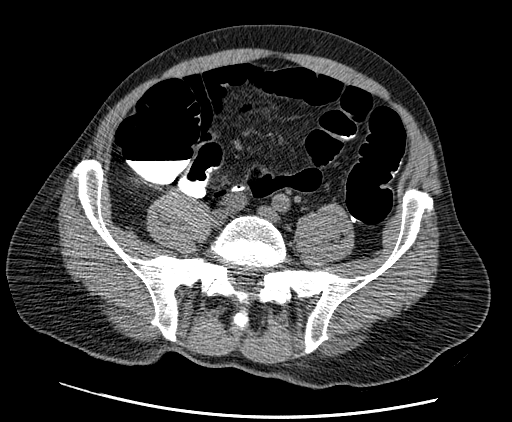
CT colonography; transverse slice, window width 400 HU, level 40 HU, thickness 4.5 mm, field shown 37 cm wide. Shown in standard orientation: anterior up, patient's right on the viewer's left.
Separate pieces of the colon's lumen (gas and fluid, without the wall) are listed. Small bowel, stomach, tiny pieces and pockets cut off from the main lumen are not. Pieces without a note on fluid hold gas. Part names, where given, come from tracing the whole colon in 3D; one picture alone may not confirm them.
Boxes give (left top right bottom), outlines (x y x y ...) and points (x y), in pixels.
Patient supine (face up): fluid settles along the posterior wall.
The slice lies about 4 cm below the iliac crests. 3 separate pieces of colon lumen.
1. Cecum, on the patient's right: (117 117 134 141); 0.8 cm wide.
2. Cecum, on the patient's right: (123 79 198 183); 4.1 cm wide; about 20% fluid, contrast-tagged, about 1170 HU, up to 19 mm deep, fluid at (127 158 188 183).
3. Sigmoid colon near the descending colon, on the patient's left: outline (380 108 397 115 404 131 404 142 396 168 388 171 391 176 377 185 380 190 390 191 389 210 379 220 370 222 350 211 347 185 350 174 362 164 360 159 365 158 360 150 363 145 371 144 367 139 373 135 370 123); 2.6 cm wide; gas-filled; some tagged residue lies along the wall.